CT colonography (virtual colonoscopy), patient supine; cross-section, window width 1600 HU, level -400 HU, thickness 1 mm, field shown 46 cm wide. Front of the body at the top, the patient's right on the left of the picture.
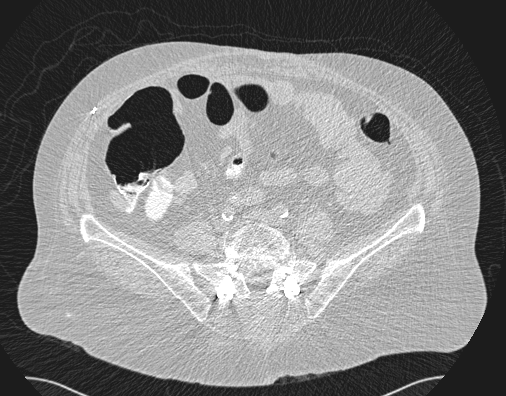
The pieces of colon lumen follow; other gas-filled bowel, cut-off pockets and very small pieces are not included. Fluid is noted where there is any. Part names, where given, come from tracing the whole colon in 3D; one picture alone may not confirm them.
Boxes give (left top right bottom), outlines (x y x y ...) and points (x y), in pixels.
Level: about 3 cm below the iliac crests. The open lumen of the colon shows in 2 places.
| Part | Side | Place | Width | Content |
| --- | --- | --- | --- | --- |
| cecum near the ascending colon | on the patient's right | (106 87 183 185) | 4.8 cm | gas, with bright residue at its wall |
| junction of the sigmoid and descending colon | on the patient's left | (361 113 389 141) | 2.0 cm | gas |